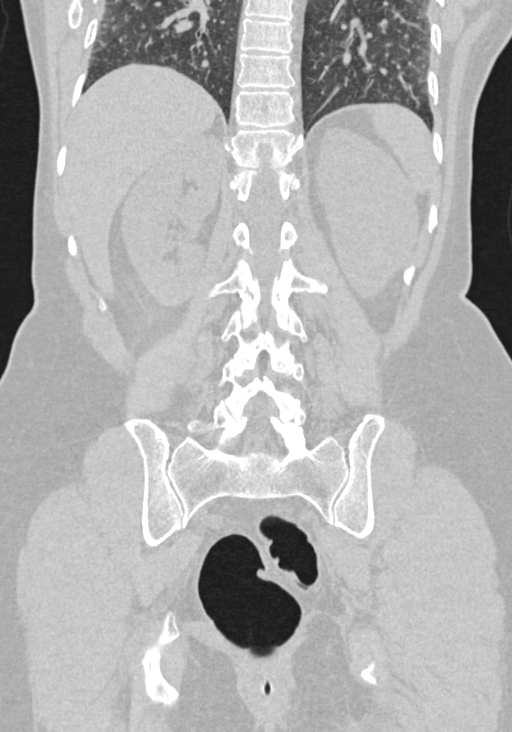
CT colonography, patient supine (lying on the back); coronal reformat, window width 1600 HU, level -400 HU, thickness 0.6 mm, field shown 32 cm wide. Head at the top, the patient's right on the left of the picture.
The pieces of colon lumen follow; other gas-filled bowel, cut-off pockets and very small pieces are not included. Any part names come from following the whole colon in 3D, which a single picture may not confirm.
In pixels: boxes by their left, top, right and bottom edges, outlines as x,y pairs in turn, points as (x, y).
Colon lumen: 2 pieces.
Rectum, near the midline, at outline (231,535,250,541,263,566,256,569,255,575,280,587,299,608,297,624,288,638,271,645,263,654,228,639,207,613,200,597,199,580,205,559,212,546): 4.2 cm wide, filled with gas. Sigmoid colon near the rectum, near the midline, at outline (267,518,278,518,291,523,305,535,306,542,315,554,316,576,312,583,303,583,292,568,288,570,280,567,280,558,272,556,270,546,273,540,261,529,262,523): 2.1 cm wide, filled with gas.